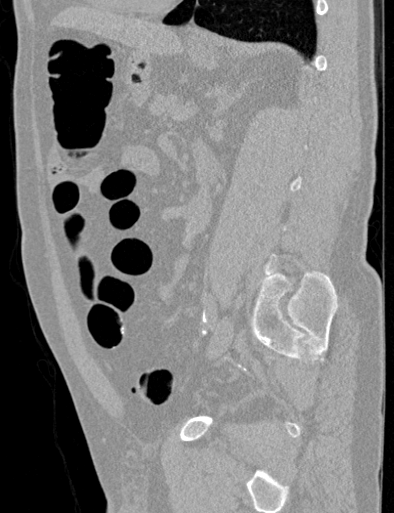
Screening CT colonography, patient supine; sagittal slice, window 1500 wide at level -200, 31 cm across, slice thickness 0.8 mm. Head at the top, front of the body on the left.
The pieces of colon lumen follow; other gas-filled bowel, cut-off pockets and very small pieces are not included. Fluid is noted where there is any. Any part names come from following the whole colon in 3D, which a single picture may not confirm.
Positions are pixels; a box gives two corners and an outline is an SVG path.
The plane lies 3 cm left of the midline. The open lumen of the colon shows in 4 places.
| Part | Place | Width |
| --- | --- | --- |
| transverse colon | x1=48 y1=40 x2=113 y2=147 | 4.2 cm |
| sigmoid colon | x1=88 y1=304 x2=121 y2=347 | 2.3 cm |
| sigmoid colon | x1=112 y1=239 x2=151 y2=274 | 2.6 cm |
| sigmoid colon | x1=147 y1=370 x2=171 y2=403 | 1.6 cm |